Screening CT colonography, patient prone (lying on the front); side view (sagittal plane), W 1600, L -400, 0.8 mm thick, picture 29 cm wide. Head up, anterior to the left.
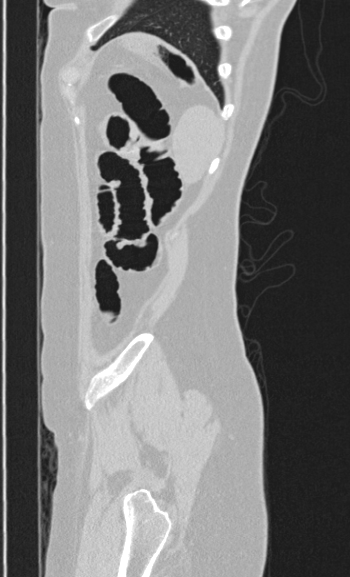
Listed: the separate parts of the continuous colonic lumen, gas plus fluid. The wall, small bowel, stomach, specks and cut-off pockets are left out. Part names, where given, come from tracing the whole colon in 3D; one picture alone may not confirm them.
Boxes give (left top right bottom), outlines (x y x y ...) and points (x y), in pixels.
The plane lies 13 cm left of the midline. Colon lumen: one piece.
1. Colonic loop: outline (121 73 138 79 152 91 161 105 158 109 163 109 168 117 166 124 169 130 165 136 159 138 148 136 125 111 123 103 109 87 110 78); 2.8 cm wide; filled with gas.